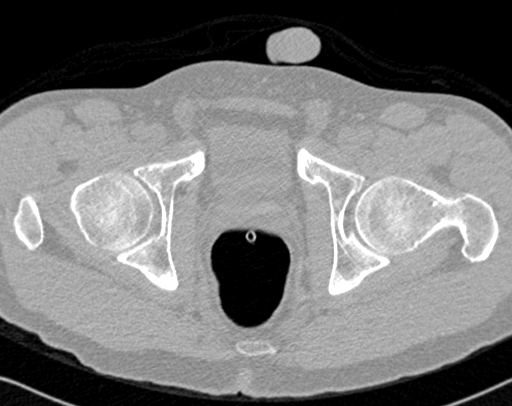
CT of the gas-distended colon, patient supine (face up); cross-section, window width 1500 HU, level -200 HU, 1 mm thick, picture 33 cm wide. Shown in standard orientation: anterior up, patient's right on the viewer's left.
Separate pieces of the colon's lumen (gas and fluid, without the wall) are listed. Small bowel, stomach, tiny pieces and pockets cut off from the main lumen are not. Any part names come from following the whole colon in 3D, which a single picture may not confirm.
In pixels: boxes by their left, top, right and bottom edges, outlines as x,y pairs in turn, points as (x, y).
Level: about 16 cm below the top of the iliac crests. The open lumen of the colon shows in one place.
Rectum, near the midline, at (l=211, t=231, r=289, b=326): 4.1 cm wide, gas-filled, no fluid.